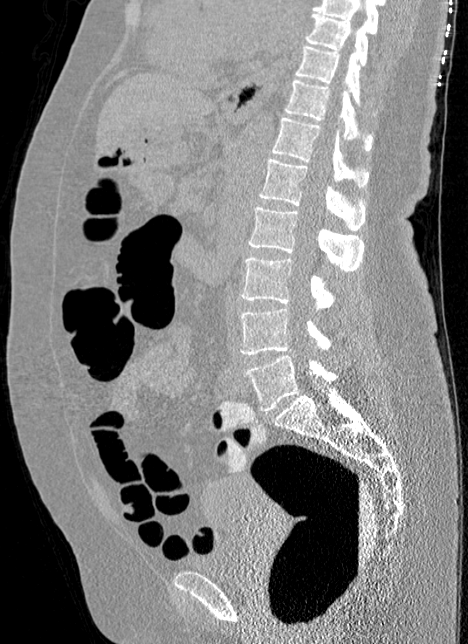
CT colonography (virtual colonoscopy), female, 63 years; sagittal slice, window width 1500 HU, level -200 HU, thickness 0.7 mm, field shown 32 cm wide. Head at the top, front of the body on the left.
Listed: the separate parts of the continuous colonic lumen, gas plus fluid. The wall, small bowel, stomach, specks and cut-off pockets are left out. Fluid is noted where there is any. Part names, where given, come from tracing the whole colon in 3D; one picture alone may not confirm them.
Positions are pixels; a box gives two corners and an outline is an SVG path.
Position: supine (face up), as the fluid layers on the posterior side.
The plane lies in the midline. Colon lumen: 5 pieces.
1. Colonic loop: x1=63 y1=288 x2=133 y2=381; 3.3 cm wide.
2. Colonic loop: x1=84 y1=219 x2=116 y2=240; 1.5 cm wide.
3. Colonic loop: x1=86 y1=179 x2=120 y2=213; 1.8 cm wide.
4. Colonic loop: x1=116 y1=215 x2=181 y2=328; 3.4 cm wide.
5. Colonic loop: outline M282 445L305 448L329 458L330 463L332 459L337 464L338 461L348 474L350 471L358 478L360 475L374 499L375 524L381 526L376 529L378 538L374 540L378 549L370 551L372 555L364 563L366 568L356 570L360 574L348 581L343 593L324 613H316L311 620L299 618L290 623L272 613L268 590L271 569L296 523L308 516L290 514L283 501L279 504L270 497L251 472L256 458Z; 5.2 cm wide; 10% of it is fluid, tagged bright, near 330 HU, up to 18 mm deep, fluid at x1=356 y1=475 x2=381 y2=569.